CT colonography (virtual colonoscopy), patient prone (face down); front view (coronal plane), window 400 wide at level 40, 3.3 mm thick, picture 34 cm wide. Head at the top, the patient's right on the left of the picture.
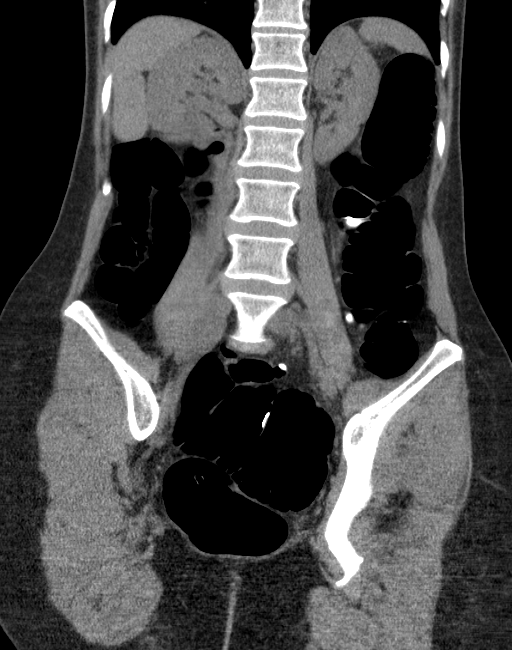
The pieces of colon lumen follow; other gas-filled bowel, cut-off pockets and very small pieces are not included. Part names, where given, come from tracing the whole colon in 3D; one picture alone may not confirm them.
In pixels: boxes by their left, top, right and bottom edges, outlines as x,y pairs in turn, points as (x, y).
The open lumen of the colon shows in 9 places.
| Part | Side | Place | Width | Content |
| --- | --- | --- | --- | --- |
| colon | near the midline | outline (186,461,207,463,220,472,224,487,232,496,280,518,285,524,285,535,279,544,260,553,213,552,199,546,193,540,198,535,173,519,165,499,167,474,176,464) | 4.0 cm | gas-filled, no fluid |
| colon | across the midline | outline (208,356,216,360,220,374,231,387,207,408,203,417,206,420,236,389,273,391,272,398,261,407,262,411,269,408,260,421,257,441,267,428,277,397,286,391,309,396,312,407,326,415,332,432,324,454,325,473,303,507,275,507,271,504,270,486,266,502,250,495,240,485,245,480,234,475,242,471,243,465,229,471,228,465,224,467,219,462,219,453,209,456,189,450,186,438,177,443,179,426,185,422,185,390,193,372) | 4.6 cm | gas, with bright residue at its wall |
| colon | near the midline | (l=232, t=362, r=279, b=380) | 1.2 cm | no fluid |
| colon | on the patient's left | (l=336, t=190, r=371, b=229) | 2.0 cm | 25% of it is fluid, contrast-tagged, about 600 HU, fluid at (l=340, t=215, r=361, b=228) |
| colon | on the patient's left | (l=338, t=163, r=353, b=179) | 0.7 cm | gas-filled, no fluid |
| colon | on the patient's left | (l=344, t=200, r=419, b=313) | 3.3 cm | no fluid |
| colon | on the patient's left | outline (366,168,369,168,377,172,378,174,389,178,390,180,397,183,397,185,391,188,388,192,379,195,376,198,372,197,359,187,359,183,365,173) | 1.5 cm | gas-filled, no fluid |
| colon | on the patient's left | (l=362, t=318, r=416, b=375) | 2.7 cm | gas only |
| colon | on the patient's left | (l=363, t=55, r=434, b=180) | 4.2 cm | gas only |